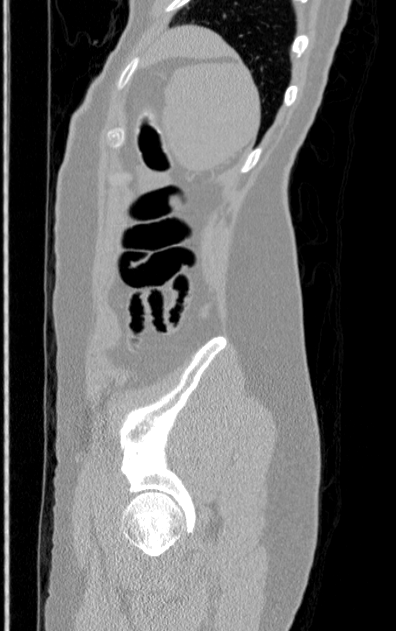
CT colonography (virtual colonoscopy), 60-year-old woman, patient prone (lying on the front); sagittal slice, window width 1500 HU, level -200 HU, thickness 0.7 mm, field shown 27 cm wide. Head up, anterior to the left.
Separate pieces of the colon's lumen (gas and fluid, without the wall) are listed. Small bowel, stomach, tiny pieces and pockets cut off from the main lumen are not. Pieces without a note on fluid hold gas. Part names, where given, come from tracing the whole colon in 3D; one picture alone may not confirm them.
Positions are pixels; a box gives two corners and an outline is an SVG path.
The plane lies 11 cm left of the midline. One piece of colon lumen.
| Part | Place | Width |
| --- | --- | --- |
| transverse colon near the left colic (splenic) flexure | outline M143 125H147L154 129L158 135L161 151L168 163L167 168H151L145 162L143 153L139 146V135Z | 1.4 cm |